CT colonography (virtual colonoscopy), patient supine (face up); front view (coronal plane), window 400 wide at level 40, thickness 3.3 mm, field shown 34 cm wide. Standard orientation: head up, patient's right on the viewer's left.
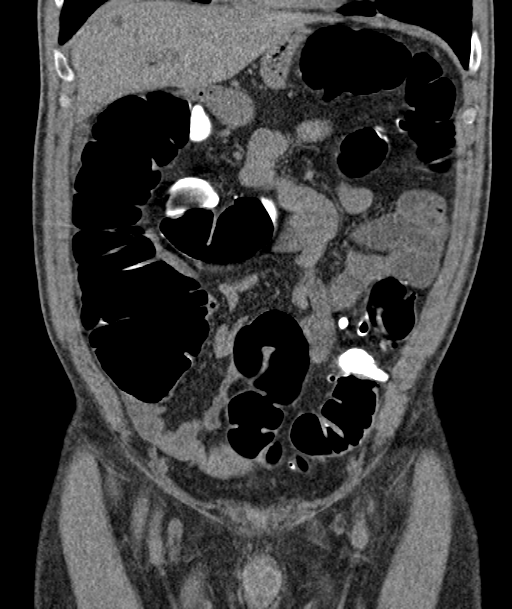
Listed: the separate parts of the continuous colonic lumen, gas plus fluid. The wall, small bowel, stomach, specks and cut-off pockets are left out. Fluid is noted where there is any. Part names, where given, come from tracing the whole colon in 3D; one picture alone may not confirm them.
Positions are pixels; a box gives two corners and an outline is an SVG path.
The open lumen of the colon shows in 14 places.
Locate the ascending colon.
On the patient's right, x1=74 y1=196 x2=139 y2=227, 1.9 cm wide; on the patient's right, outline M85 231L109 232L110 234L129 235L130 237L122 244L100 251L88 259L77 260L74 240L77 234Z, 1.7 cm wide; hepatic flexure running into the ascending colon, on the patient's right, x1=76 y1=94 x2=187 y2=203, 4.1 cm wide.
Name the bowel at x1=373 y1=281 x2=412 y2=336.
Sigmoid colon near the descending colon, 1.7 cm wide.
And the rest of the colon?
Cecum near the ascending colon, on the patient's right, outline M139 237L149 241L152 254L120 266L114 270L116 273L163 263L196 284L186 290L189 295L201 290L205 293V301L196 305L205 311L201 318L206 325L198 350L192 353L185 348L181 352L189 361L187 367L157 400L150 401L121 388L104 368L98 346L91 342L95 331L133 317L120 315L107 321L103 315H97L96 321L86 326L80 278L81 267L125 251Z, 5.0 cm wide, gas-filled; some tagged residue lies along the wall.
Transverse colon near the hepatic flexure, on the patient's right, outline M183 179L206 182L217 197L207 210L211 219L203 243L206 248L213 244L220 217L228 208L235 207L238 199H256L261 205L267 200L272 205L273 218L264 210L271 225L270 236L238 259L207 260L181 250L161 226L164 220L174 222L189 215L165 212L171 188Z, 3.1 cm wide, fluid fills about 25%, tagged bright, near 420 HU, fluid at x1=165 y1=181 x2=217 y2=215 and x1=262 y1=200 x2=274 y2=218.
Sigmoid colon, near the midline, outline M270 311L282 313L296 323L305 342L306 363L296 391L285 401L269 402L281 413L278 424L258 428L261 436H272L250 456L236 449L230 439L231 431L241 426L240 421L231 420L230 404L246 393H256L261 398L271 395L259 383L273 371V358L279 349L274 344L259 345L257 365L246 373L237 363L235 348L241 331Z, 2.1 cm wide.
Sigmoid colon, on the patient's left, x1=292 y1=415 x2=328 y2=453, 1.9 cm wide.
Left colic (splenic) flexure running into the transverse colon, on the patient's left, x1=302 y1=27 x2=409 y2=96, 3.6 cm wide.
Sigmoid colon, on the patient's left, outline M349 377L373 383L368 387L373 395L372 412L368 415L369 423L360 428V436L354 444L348 441L343 428L323 412L329 401L338 405L345 403L343 398L334 393L341 378Z, 1.9 cm wide.
Sigmoid colon, on the patient's left, x1=329 y1=428 x2=345 y2=450, 0.6 cm wide.
Sigmoid colon, on the patient's left, x1=339 y1=351 x2=377 y2=376, 1.6 cm wide, fluid-filled, almost no gas, tagged bright, near 1140 HU.
Transverse colon, on the patient's left, x1=342 y1=129 x2=385 y2=174, 2.5 cm wide, a trace of fluid.
Descending colon running into the left colic (splenic) flexure, on the patient's left, outline M418 55L431 59L439 73L417 87H428L445 79L453 91L448 116L435 117L429 121L431 125L449 123L453 132L452 142L444 147L443 154L432 158L426 157L412 129L403 128L400 124V121L409 123L410 112L417 111V106L411 104L409 99V76Z, 2.1 cm wide.